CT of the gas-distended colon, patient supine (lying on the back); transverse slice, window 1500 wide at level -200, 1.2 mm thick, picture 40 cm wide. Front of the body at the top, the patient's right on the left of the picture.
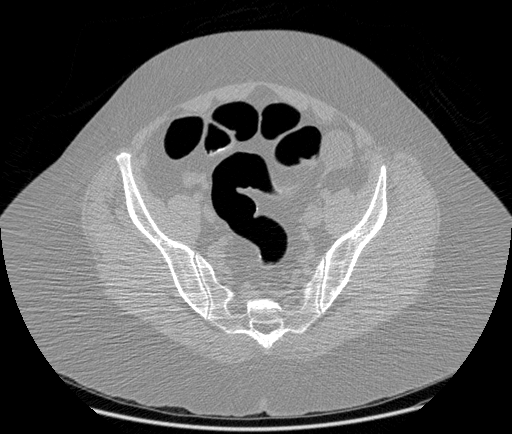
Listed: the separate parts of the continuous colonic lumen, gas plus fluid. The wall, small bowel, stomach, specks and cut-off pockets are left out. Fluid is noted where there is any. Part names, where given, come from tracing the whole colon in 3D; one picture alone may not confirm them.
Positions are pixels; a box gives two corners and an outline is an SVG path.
The slice lies about 7 cm below the top of the iliac crests. The open lumen of the colon shows in 2 places.
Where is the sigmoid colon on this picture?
Sigmoid colon near the rectum, near the midline, outline M239 152L257 155L265 164L270 191L250 185L234 189L253 202V218L263 216L283 230L285 249L276 261H265L260 247L235 232L213 205V172L222 161Z, 2.6 cm wide; on the patient's left, x1=276 y1=126 x2=320 y2=165, 2.2 cm wide.